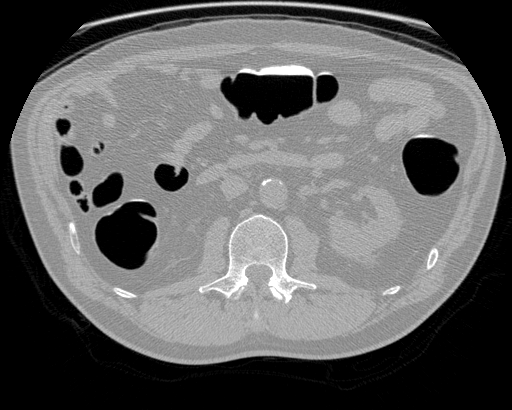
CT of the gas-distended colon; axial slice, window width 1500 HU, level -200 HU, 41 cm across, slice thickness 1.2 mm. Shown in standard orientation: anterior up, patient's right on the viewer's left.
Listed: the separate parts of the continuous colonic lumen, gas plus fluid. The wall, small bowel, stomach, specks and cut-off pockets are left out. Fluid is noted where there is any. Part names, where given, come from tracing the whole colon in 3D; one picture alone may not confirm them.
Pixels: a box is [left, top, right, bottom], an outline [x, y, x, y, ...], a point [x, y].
Patient prone (lying on the front): fluid settles along the front wall.
Height: about 10 cm above the iliac crests. The open lumen of the colon shows in 4 places.
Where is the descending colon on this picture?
On the patient's left, [403, 134, 458, 194], 3.9 cm wide, a little fluid, tagged bright, near 320 HU, up to 4 mm deep, fluid at [414, 134, 434, 138].
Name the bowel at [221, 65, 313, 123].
Transverse colon, 3.9 cm wide, about 15% fluid, contrast-tagged, about 750 HU, up to 10 mm deep, fluid at [239, 65, 313, 77].
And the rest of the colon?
Ascending colon, on the patient's right, [96, 199, 156, 268], 4.1 cm wide.
Transverse colon, on the patient's left, [317, 72, 337, 101], 1.6 cm wide.